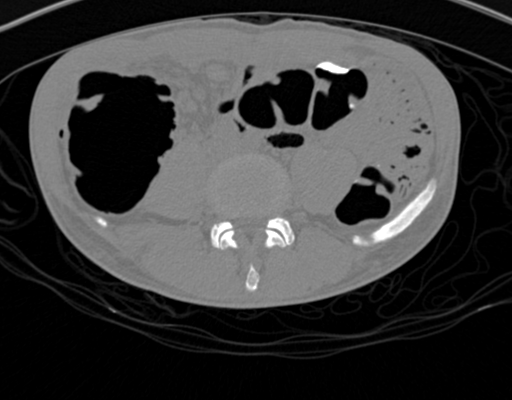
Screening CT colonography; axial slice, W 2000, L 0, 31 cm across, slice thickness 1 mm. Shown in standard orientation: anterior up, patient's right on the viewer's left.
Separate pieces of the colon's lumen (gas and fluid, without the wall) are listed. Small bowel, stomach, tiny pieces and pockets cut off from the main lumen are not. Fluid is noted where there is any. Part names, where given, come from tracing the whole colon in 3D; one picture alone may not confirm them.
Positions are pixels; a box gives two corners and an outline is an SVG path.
Patient prone (face down): fluid settles along the anterior wall.
Level: at the iliac crests. 5 separate pieces of colon lumen.
1. Cecum near the ascending colon, on the patient's right: x1=69 y1=72 x2=174 y2=212; 5.2 cm wide.
2. Sigmoid colon, near the midline: outline M296 70L306 72L313 82L306 116L302 122H287L281 107L273 98L269 99L274 117L271 126H257L243 118L239 104L248 90L266 83L278 85L281 82L280 73Z; 2.1 cm wide.
3. Sigmoid colon, on the patient's left: outline M322 63H331L349 71H360L365 78L366 88L361 97L350 92L347 95L349 111L325 128L319 129L312 123L316 95L320 92L327 97L332 84L331 80L320 77L316 73V69Z; 1.7 cm wide; about 10% fluid, contrast-tagged, about 1370 HU, up to 7 mm deep, fluid at x1=318 y1=63 x2=348 y2=74.
4. Junction of the sigmoid and descending colon, on the patient's left: x1=336 y1=184 x2=389 y2=223; 2.0 cm wide.
5. Junction of the sigmoid and descending colon, on the patient's left: x1=362 y1=168 x2=381 y2=181; 0.7 cm wide.